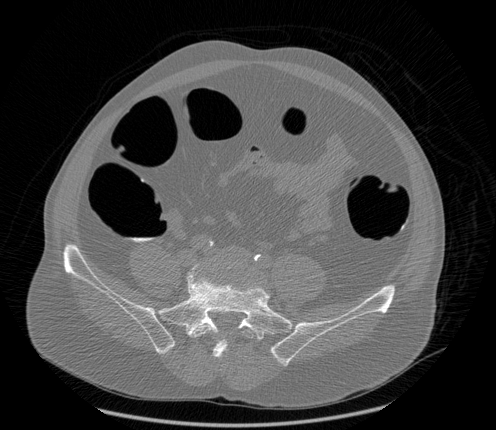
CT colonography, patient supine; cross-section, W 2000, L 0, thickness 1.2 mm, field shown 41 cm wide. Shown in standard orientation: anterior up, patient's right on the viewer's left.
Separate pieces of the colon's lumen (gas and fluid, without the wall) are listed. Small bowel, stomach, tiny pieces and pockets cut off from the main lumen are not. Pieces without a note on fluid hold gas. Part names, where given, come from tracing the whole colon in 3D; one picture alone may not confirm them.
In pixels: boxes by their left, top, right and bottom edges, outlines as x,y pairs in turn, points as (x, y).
Level: about 3 cm below the iliac crests. The open lumen of the colon shows in 5 places.
1. Cecum, on the patient's right: (l=89, t=163, r=165, b=241); 4.5 cm wide; a little fluid, tagged (600 HU), up to 5 mm deep, fluid at (l=128, t=236, r=152, b=241).
2. Sigmoid colon, on the patient's right: (l=112, t=96, r=176, b=166); 4.6 cm wide.
3. Sigmoid colon, near the midline: (l=187, t=89, r=241, b=139); 3.7 cm wide.
4. Sigmoid colon, on the patient's left: (l=283, t=108, r=304, b=133); 1.7 cm wide.
5. Sigmoid-descending junction, on the patient's left: (l=348, t=176, r=408, b=239); 4.0 cm wide.